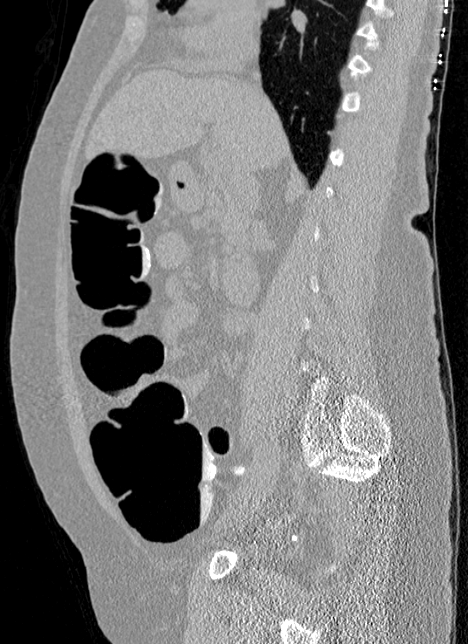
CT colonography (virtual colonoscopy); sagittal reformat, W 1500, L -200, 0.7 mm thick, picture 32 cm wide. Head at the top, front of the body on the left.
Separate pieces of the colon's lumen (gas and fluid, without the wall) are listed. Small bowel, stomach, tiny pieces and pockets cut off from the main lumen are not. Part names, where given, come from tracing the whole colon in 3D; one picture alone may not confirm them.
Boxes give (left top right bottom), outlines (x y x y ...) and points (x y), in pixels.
Patient supine: fluid settles along the back wall.
The plane lies 4 cm right of the midline. The open lumen of the colon shows in 4 places.
1. Loop of colon: (71 206 150 326); 4.0 cm wide; gas-filled; some tagged residue lies along the wall.
2. Loop of colon: outline (103 153 112 156 113 168 119 171 128 166 122 157 133 157 149 176 157 180 161 187 159 205 150 218 141 221 137 209 117 213 103 206 76 202 75 193 86 167); 2.9 cm wide; under 5% fluid, tagged bright, near 230 HU, up to 5 mm deep, fluid at (154 190 161 206).
3. Loop of colon: (81 335 163 391); 3.5 cm wide; filled with gas.
4. Loop of colon: (90 382 218 542); 5.9 cm wide; 10% of it is fluid, contrast-tagged, about 360 HU, up to 15 mm deep, fluid at (182 402 188 417) and (197 441 218 522).